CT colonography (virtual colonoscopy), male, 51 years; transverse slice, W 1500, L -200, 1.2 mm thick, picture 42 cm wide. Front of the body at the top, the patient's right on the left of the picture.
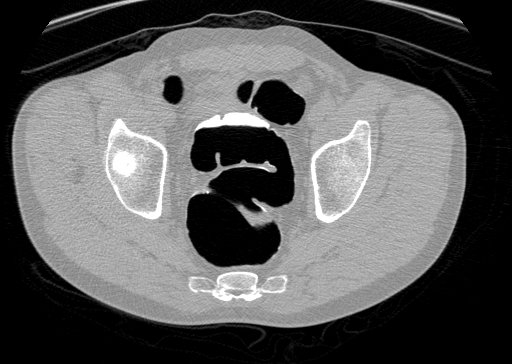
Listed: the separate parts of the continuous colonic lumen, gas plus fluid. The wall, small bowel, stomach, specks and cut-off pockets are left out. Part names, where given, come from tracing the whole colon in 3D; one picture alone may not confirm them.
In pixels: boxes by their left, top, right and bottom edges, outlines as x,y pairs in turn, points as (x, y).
Position: prone (lying on the front), as the fluid layers on the front side.
The slice lies about 12 cm below the iliac crests. 3 separate pieces of colon lumen.
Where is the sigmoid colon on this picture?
Sigmoid colon near the rectum, across the midline, (l=187, t=112, r=293, b=265), 4.6 cm wide, fluid fills about 5%, contrast-tagged, about 850 HU, up to 16 mm deep, fluid at (l=195, t=112, r=268, b=131); near the midline, (l=238, t=81, r=252, b=102), 1.0 cm wide, gas-filled, no fluid; near the midline, (l=252, t=81, r=304, b=124), 3.1 cm wide, gas-filled, no fluid.
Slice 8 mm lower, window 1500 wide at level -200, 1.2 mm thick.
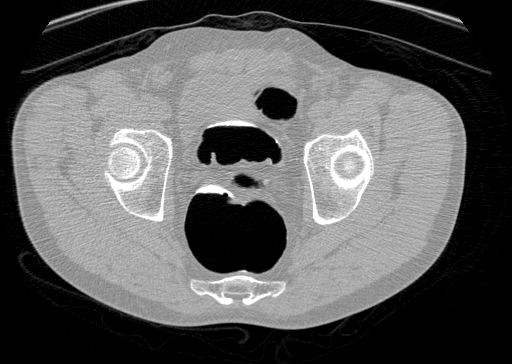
Colon lumen: 4 pieces.
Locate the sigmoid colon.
Near the midline, (l=198, t=120, r=280, b=164), 3.2 cm wide, fluid fills about 10%, tagged (730 HU), up to 7 mm deep, fluid at (l=209, t=120, r=253, b=127); near the midline, (l=256, t=88, r=296, b=118), 2.3 cm wide, filled with gas.
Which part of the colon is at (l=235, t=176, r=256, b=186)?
Rectosigmoid region, 0.8 cm wide, gas-filled, no fluid.
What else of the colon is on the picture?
Rectum near the sigmoid colon, near the midline, (l=185, t=185, r=285, b=272), 5.5 cm wide, 5% of it is fluid, tagged (780 HU), up to 9 mm deep, fluid at (l=196, t=185, r=229, b=195).
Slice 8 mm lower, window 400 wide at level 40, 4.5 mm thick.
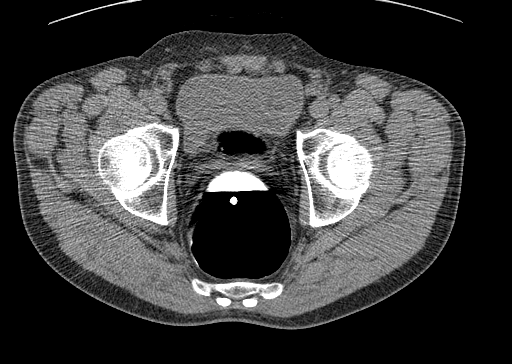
The open lumen of the colon shows in 2 places.
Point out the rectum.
Across the midline, (l=194, t=174, r=289, b=277), 7.0 cm wide, 10% of it is fluid, contrast-tagged, about 830 HU, up to 17 mm deep, fluid at (l=209, t=174, r=268, b=194).
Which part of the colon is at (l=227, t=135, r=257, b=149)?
Sigmoid colon, 0.9 cm wide, no fluid.